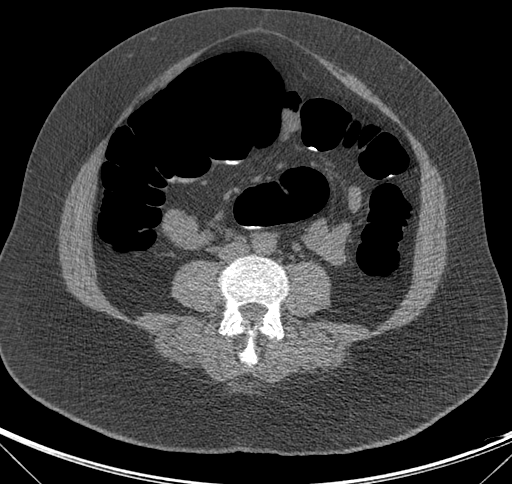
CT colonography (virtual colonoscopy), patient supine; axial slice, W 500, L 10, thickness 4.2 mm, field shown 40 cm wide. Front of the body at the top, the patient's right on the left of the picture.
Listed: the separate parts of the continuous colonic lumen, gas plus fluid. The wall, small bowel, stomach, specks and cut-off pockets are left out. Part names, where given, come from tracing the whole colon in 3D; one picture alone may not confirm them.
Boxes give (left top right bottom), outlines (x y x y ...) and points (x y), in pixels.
The slice lies about 3 cm above the top of the iliac crests. Colon lumen: 7 pieces.
1. Colonic loop, on the patient's right: outline (234 54 261 57 281 83 272 139 258 144 251 126 243 157 209 154 198 175 166 176 154 164 165 184 145 186 161 193 163 201 143 205 158 210 159 220 134 232 153 232 152 242 122 249 120 239 105 240 99 232 105 193 117 191 105 185 102 173 106 163 123 167 107 156 117 130 125 127 136 138 129 122 133 114 186 71); 6.9 cm wide; gas only.
2. Colonic loop, near the midline: outline (301 168 315 171 326 182 327 196 316 211 297 219 272 223 264 229 241 226 235 215 235 205 246 190 273 183 289 199 291 193 282 177 290 170); 3.2 cm wide; fluid fills about 5%, not tagged, about 90 HU, up to 5 mm deep, fluid at (241 224 270 230).
3. Colonic loop, on the patient's left: (301 99 346 149); 3.2 cm wide; gas only.
4. Colonic loop, on the patient's left: (345 124 358 144); 0.7 cm wide; gas only.
5. Colonic loop, on the patient's left: outline (383 185 391 185 399 191 408 207 408 215 402 218 404 224 398 224 401 232 394 241 397 259 392 263 392 268 385 273 373 274 361 267 358 250 364 242 363 232 367 226 373 224 368 219 372 211 373 193); 2.8 cm wide; no fluid.
6. Colonic loop, on the patient's left: (359 127 377 144); 0.8 cm wide; filled with gas.
7. Colonic loop, on the patient's left: (360 134 407 177); 2.7 cm wide; no fluid.